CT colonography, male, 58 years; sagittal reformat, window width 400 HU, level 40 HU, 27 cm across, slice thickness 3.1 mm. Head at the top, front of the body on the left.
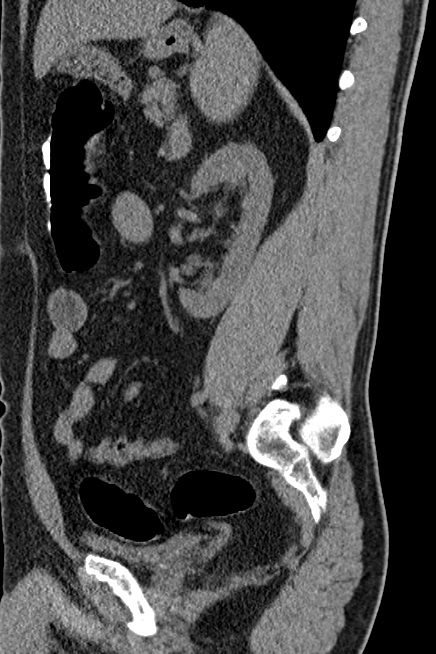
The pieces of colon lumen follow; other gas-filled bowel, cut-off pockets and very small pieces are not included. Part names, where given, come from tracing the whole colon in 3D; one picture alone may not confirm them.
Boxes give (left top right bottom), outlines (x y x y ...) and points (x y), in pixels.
Patient prone (lying on the front): fluid settles along the front wall.
The plane lies 3 cm left of the midline. 3 separate pieces of colon lumen.
| Part | Place | Width | Content |
| --- | --- | --- | --- |
| colonic loop | outline (86 82 98 93 98 113 104 116 109 103 112 113 107 123 89 131 79 142 76 161 82 185 96 191 74 207 74 219 93 241 96 257 84 268 66 270 61 259 53 257 57 245 52 229 53 207 49 206 44 187 47 168 43 145 55 133 53 117 61 96) | 2.5 cm | about 5% fluid, tagged bright, near 810 HU, up to 6 mm deep, fluid at (43 137 52 206) |
| colonic loop | outline (95 481 105 486 114 486 124 497 136 497 145 509 151 510 157 520 153 534 147 539 135 539 98 523 87 509 83 498 85 484) | 2.3 cm | gas only |
| colonic loop | (173 471 252 516) | 2.6 cm | gas only |